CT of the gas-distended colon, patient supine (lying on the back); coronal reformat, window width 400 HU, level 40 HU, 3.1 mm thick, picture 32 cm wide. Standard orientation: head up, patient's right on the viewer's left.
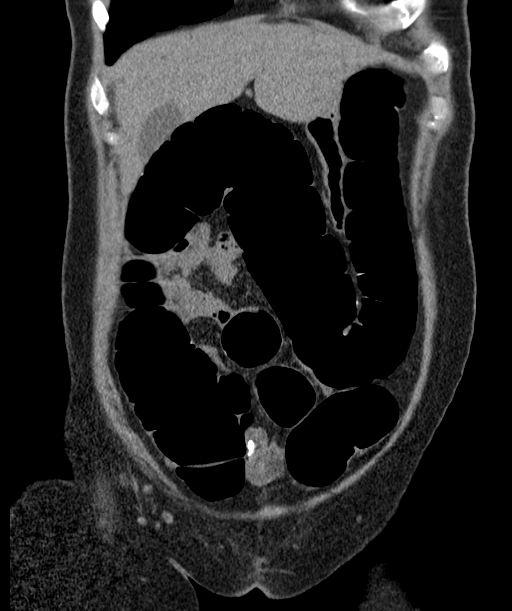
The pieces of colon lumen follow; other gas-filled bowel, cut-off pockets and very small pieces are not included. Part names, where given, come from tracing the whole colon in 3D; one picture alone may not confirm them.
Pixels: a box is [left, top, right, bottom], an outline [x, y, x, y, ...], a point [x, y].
Colon lumen: 8 pieces.
1. Ascending colon near the cecum, on the patient's right: outline [153, 307, 179, 321, 188, 345, 201, 352, 214, 367, 216, 385, 222, 378, 236, 376, 245, 386, 246, 410, 231, 412, 241, 430, 243, 452, 207, 461, 178, 462, 156, 440, 155, 435, 164, 427, 146, 428, 136, 410, 138, 401, 133, 400, 122, 383, 117, 353, 123, 349, 118, 346, 119, 335, 130, 315]; 5.0 cm wide; no fluid.
2. Ascending colon, on the patient's right: [124, 283, 160, 305]; 1.4 cm wide; gas-filled, no fluid.
3. Transverse colon running into the hepatic flexure, across the midline: outline [370, 71, 394, 80, 402, 96, 391, 106, 392, 157, 415, 277, 414, 317, 403, 355, 387, 374, 336, 387, 297, 354, 251, 272, 225, 207, 233, 184, 221, 190, 210, 211, 199, 213, 179, 202, 196, 218, 163, 250, 141, 248, 127, 225, 152, 158, 172, 142, 175, 131, 194, 126, 217, 107, 253, 112, 282, 126, 300, 145, 311, 176, 305, 187, 315, 191, 323, 216, 318, 236, 339, 247, 352, 292, 353, 314, 339, 332, 347, 338, 355, 325, 363, 329, 364, 300, 387, 302, 365, 294, 360, 285, 359, 277, 368, 272, 358, 271, 354, 262, 356, 240, 347, 234, 347, 221, 353, 212, 370, 209, 350, 206, 345, 180, 352, 163, 376, 162, 349, 155, 340, 126, 347, 84]; 5.5 cm wide; gas only.
4. Ascending colon, on the patient's right: [127, 263, 150, 280]; 1.0 cm wide; filled with gas.
5. Upper cecum or lowest ascending colon, near the midline: outline [236, 462, 241, 463, 241, 484, 233, 493, 219, 496, 218, 498, 209, 498, 201, 494, 178, 472, 179, 468, 200, 469, 201, 471, 202, 469, 222, 467]; 1.9 cm wide; gas only.
6. Sigmoid colon, near the midline: [223, 314, 279, 364]; 3.0 cm wide; gas only.
7. Sigmoid colon, near the midline: [260, 369, 313, 425]; 3.0 cm wide; filled with gas.
8. Sigmoid colon, on the patient's left: outline [365, 386, 376, 386, 391, 399, 395, 407, 393, 424, 374, 442, 362, 447, 353, 443, 344, 467, 333, 479, 324, 484, 299, 479, 288, 463, 289, 436, 334, 395]; 3.7 cm wide; gas only.